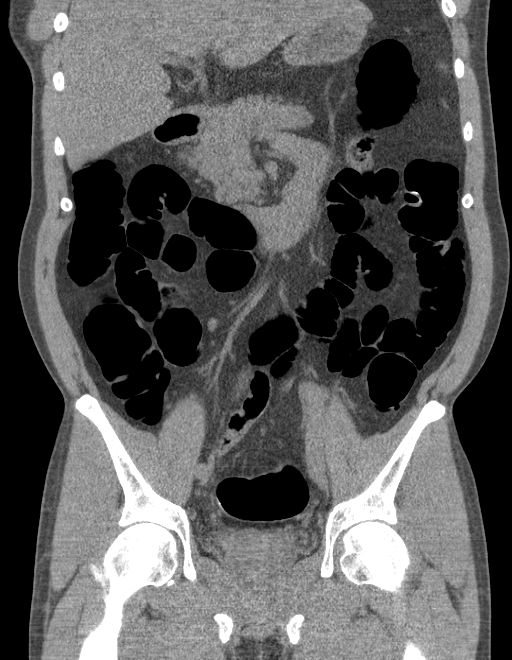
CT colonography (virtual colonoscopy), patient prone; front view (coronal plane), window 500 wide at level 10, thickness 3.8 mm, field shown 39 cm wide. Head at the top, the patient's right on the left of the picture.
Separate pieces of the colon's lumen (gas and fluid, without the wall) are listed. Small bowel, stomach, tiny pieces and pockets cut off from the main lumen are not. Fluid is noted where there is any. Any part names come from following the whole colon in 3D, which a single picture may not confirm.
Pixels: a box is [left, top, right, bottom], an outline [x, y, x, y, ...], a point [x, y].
7 separate pieces of colon lumen.
1. Transverse colon running into the right colic (hepatic) flexure, on the patient's right: [70, 164, 124, 282]; 3.4 cm wide.
2. Cecum near the ascending colon, on the patient's right: outline [103, 306, 124, 309, 148, 338, 133, 367, 108, 377, 85, 333, 88, 318, 99, 326, 107, 321, 108, 316, 93, 313]; 3.6 cm wide.
3. Cecum, on the patient's right: outline [153, 352, 157, 353, 161, 359, 160, 367, 153, 372, 154, 383, 160, 382, 162, 372, 166, 372, 167, 381, 157, 407, 157, 418, 146, 421, 152, 413, 145, 413, 139, 417, 134, 416, 130, 414, 127, 405, 130, 400, 151, 393, 154, 387, 152, 385, 144, 386, 129, 396, 121, 397, 114, 391, 114, 386, 129, 381]; 1.5 cm wide.
4. Sigmoid colon near the rectum, across the midline: [218, 468, 307, 519]; 3.2 cm wide.
5. Descending colon running into the splenic flexure, on the patient's left: [358, 40, 414, 123]; 3.8 cm wide.
6. Sigmoid-descending junction, on the patient's left: [369, 354, 415, 404]; 3.2 cm wide.
7. Descending colon, on the patient's left: [400, 161, 456, 238]; 2.7 cm wide.